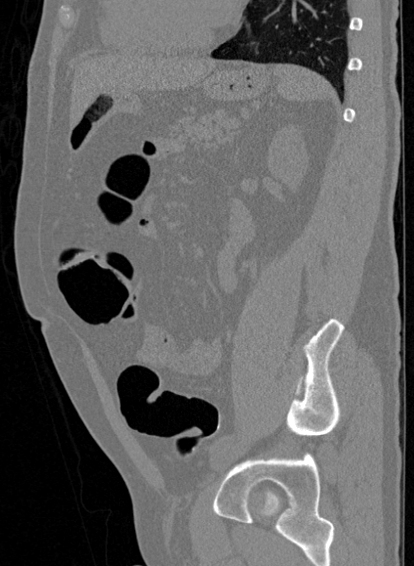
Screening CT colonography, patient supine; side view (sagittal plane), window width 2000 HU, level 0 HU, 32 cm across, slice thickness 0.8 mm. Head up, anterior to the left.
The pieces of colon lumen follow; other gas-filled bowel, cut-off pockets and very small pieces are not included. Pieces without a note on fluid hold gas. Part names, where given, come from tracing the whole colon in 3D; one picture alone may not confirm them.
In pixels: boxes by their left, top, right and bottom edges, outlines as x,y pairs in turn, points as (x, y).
The plane lies 5 cm left of the midline. 7 separate pieces of colon lumen.
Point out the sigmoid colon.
Outline (133,365,145,367,157,377,158,385,146,397,147,403,154,402,165,391,187,399,203,400,217,411,215,429,202,435,203,431,193,425,163,436,132,428,121,410,117,384,125,369), 3.2 cm wide, gas-filled; some tagged residue lies along the wall; (l=178, t=437, r=196, b=452), 1.1 cm wide.
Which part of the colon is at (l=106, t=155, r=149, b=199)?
Transverse colon, 2.9 cm wide.
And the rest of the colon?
Transverse colon, (l=58, t=260, r=127, b=323), 4.2 cm wide.
Transverse colon, (l=60, t=250, r=77, b=261), 0.6 cm wide.
Transverse colon, (l=99, t=192, r=131, b=222), 1.8 cm wide.
Transverse colon, outline (111,253,119,254,128,261,132,268,130,277,126,276,120,270,108,262,108,255), 1.1 cm wide.